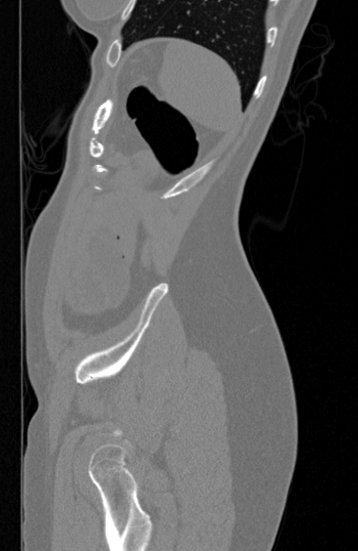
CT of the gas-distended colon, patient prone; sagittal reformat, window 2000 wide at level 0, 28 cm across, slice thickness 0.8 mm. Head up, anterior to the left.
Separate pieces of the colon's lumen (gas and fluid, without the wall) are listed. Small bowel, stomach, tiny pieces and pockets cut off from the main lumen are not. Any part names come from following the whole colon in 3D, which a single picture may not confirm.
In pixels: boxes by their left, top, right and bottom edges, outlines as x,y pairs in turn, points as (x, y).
The plane lies 10 cm left of the midline. The open lumen of the colon shows in one place.
Descending colon near the splenic flexure at outline (137,87,144,87,158,101,167,103,191,126,197,150,189,166,172,173,155,155,135,122,137,118,132,118,127,110,129,94): 3.5 cm wide, gas only.